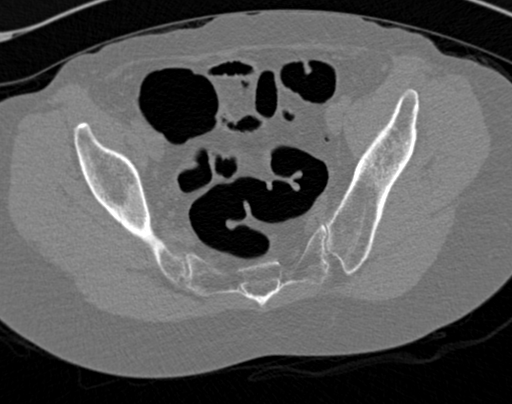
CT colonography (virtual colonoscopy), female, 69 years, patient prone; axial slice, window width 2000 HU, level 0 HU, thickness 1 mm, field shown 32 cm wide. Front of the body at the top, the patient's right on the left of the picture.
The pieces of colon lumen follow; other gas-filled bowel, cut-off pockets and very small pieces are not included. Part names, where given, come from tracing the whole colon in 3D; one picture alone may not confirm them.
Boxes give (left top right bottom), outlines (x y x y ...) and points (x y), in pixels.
The slice lies about 8 cm below the iliac crests. Colon lumen: 5 pieces.
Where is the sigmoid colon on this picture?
On the patient's right, outline (201 151 204 151 207 156 207 163 211 175 210 179 206 183 196 188 189 191 184 191 181 188 178 180 179 175 186 171 194 170 198 167 199 163 197 159), 1.2 cm wide, gas only; sigmoid colon near the rectum, across the midline, outline (284 147 306 153 325 166 326 183 311 205 298 215 271 222 257 218 244 199 244 216 229 217 224 225 230 231 244 226 263 235 268 245 258 255 240 256 203 241 189 213 194 202 215 186 252 178 264 182 268 191 273 189 274 181 288 184 295 192 300 190 295 180 302 177 301 169 283 175 272 168 272 154), 2.3 cm wide, no fluid; near the midline, (216 158 235 176), 0.9 cm wide, gas only; on the patient's left, (281 61 334 102), 1.9 cm wide, gas only.
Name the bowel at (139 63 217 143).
Cecum, 4.1 cm wide, a trace of fluid.